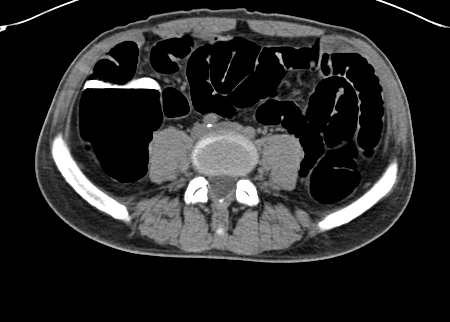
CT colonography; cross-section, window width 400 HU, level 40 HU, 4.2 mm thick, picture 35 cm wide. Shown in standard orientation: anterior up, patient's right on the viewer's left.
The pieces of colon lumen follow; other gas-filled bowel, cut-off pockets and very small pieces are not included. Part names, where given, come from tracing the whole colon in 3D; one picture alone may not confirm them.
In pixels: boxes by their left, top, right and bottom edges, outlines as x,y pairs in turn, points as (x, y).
Patient prone (face down): fluid settles along the front wall.
Height: about 1 cm below the iliac crests. 3 separate pieces of colon lumen.
Cecum, on the patient's right, at (l=80, t=78, r=161, b=180): 5.1 cm wide, about 10% fluid, tagged bright, near 450 HU, up to 11 mm deep, fluid at (l=118, t=78, r=158, b=91) and (l=86, t=80, r=112, b=89). Junction of the sigmoid and descending colon, on the patient's left, at (l=311, t=166, r=353, b=201): 2.5 cm wide, filled with gas. Junction of the sigmoid and descending colon, on the patient's left, at (l=322, t=151, r=353, b=166): 1.1 cm wide, gas-filled, no fluid.